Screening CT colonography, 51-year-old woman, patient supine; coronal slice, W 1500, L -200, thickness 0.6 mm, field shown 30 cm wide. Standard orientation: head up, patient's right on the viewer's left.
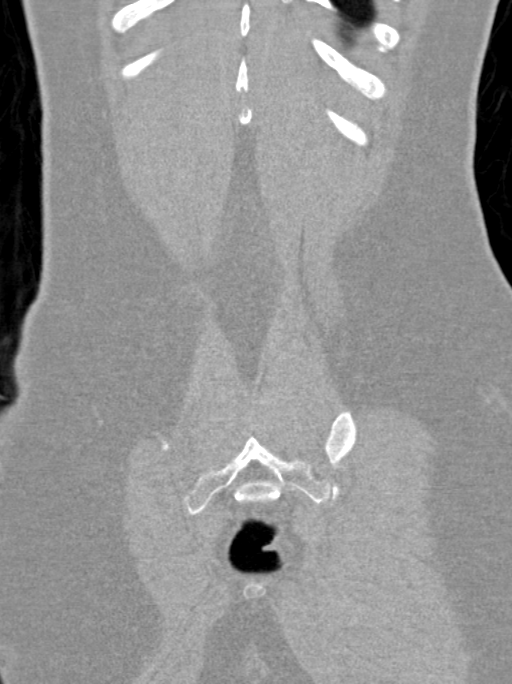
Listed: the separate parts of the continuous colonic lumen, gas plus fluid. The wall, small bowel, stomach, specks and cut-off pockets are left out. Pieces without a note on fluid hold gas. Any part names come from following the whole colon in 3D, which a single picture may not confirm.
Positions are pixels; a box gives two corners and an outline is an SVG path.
Colon lumen: one piece.
1. Rectum near the sigmoid colon, near the midline: x1=230 y1=523 x2=277 y2=571; 1.8 cm wide.